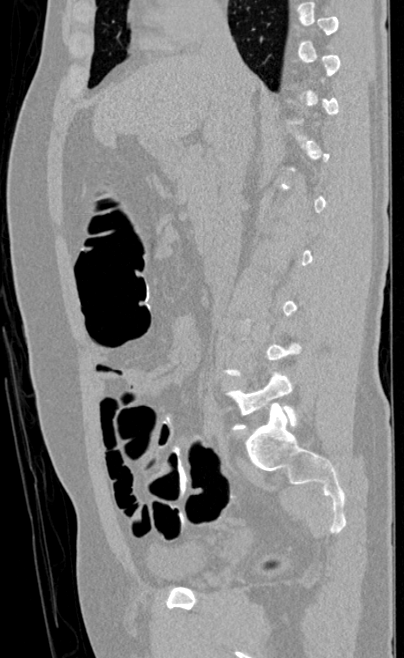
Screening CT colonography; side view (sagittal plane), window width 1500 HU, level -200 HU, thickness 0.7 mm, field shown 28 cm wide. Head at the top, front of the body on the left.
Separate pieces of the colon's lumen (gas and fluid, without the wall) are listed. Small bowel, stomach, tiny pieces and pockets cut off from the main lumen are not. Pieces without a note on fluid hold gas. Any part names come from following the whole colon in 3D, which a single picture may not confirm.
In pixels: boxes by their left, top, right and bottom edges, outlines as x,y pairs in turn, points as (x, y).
Position: supine (face up), as the fluid layers on the posterior side.
The plane lies 2 cm right of the midline. 5 separate pieces of colon lumen.
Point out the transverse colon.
(l=74, t=210, r=150, b=346), 4.2 cm wide, gas-filled; some tagged residue lies along the wall; (l=98, t=200, r=116, b=209), 0.5 cm wide.
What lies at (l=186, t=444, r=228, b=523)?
Sigmoid colon, 1.9 cm wide.
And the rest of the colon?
Cecum, (l=118, t=406, r=154, b=458), 2.1 cm wide.
Cecum, outline (173,453,175,454,176,460,179,461,186,479,185,492,182,495,178,495,175,499,165,499,164,497,152,493,150,485,157,479,162,478,174,470,174,467,171,465,169,460,171,454), 1.7 cm wide, about 20% fluid, contrast-tagged, about 820 HU, up to 7 mm deep, fluid at (l=177, t=466, r=186, b=495).